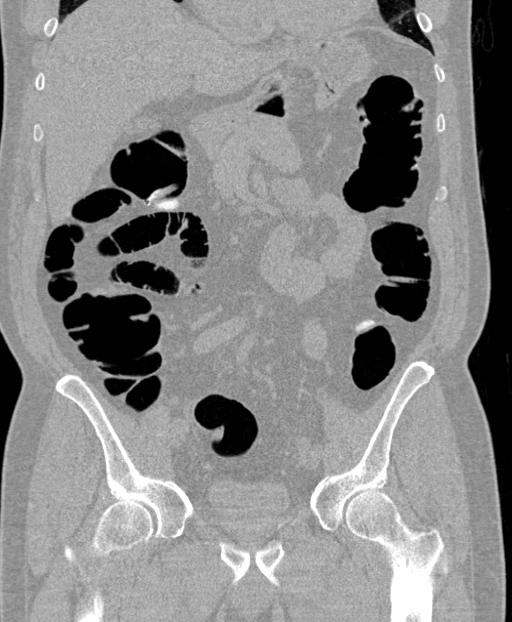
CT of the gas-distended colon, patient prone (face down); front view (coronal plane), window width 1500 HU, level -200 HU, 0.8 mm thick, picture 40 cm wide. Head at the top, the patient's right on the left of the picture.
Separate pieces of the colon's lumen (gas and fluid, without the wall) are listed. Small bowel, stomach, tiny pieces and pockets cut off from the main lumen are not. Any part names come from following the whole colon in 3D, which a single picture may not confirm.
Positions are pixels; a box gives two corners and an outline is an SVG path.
9 separate pieces of colon lumen.
| Part | Side | Place | Width | Content |
| --- | --- | --- | --- | --- |
| ascending colon near the cecum | on the patient's right | x1=63 y1=293 x2=160 y2=374 | 4.0 cm | no fluid |
| cecum-ascending junction | on the patient's right | outline M112 378L123 380L128 379L134 381L125 390L121 391L119 394L114 395L111 394L105 385V380Z | 1.2 cm | gas only |
| right colic (hepatic) flexure | on the patient's right | x1=111 y1=139 x2=186 y2=198 | 3.6 cm | gas, with bright residue at its wall |
| cecum | on the patient's right | outline M152 376H155L159 381V388L156 398L141 410L128 404L126 400L128 393L142 380Z | 1.8 cm | gas only |
| right colic (hepatic) flexure | on the patient's right | outline M166 131H171L178 134L182 140L183 147L175 146L173 143H171L170 145L168 142L156 137L157 135Z | 0.9 cm | no fluid |
| sigmoid colon | near the midline | outline M209 396L233 400L253 416L256 426L255 437L244 451L225 455L215 450L214 443L218 444L224 437V424L206 427L195 415L198 404Z | 2.5 cm | no fluid |
| left colic (splenic) flexure running into the transverse colon | on the patient's left | x1=343 y1=76 x2=422 y2=211 | 4.1 cm | no fluid |
| junction of the sigmoid and descending colon | on the patient's left | x1=352 y1=326 x2=394 y2=388 | 3.1 cm | gas only |
| descending colon | on the patient's left | x1=372 y1=222 x2=430 y2=321 | 3.4 cm | filled with gas |